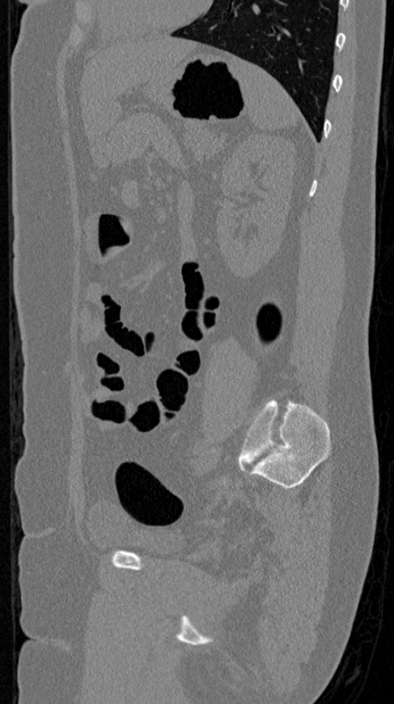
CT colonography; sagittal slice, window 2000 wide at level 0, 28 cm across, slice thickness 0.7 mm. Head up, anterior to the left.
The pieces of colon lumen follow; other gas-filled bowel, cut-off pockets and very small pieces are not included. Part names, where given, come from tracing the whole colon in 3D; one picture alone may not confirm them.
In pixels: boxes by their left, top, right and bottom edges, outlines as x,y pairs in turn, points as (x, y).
Patient prone (lying on the front): fluid settles along the front wall.
The plane lies 6 cm left of the midline. 3 separate pieces of colon lumen.
1. Transverse colon: (l=82, t=214, r=128, b=253); 2.4 cm wide; fluid fills about 40%, untagged (10 HU), up to 17 mm deep, fluid at (l=82, t=214, r=105, b=253).
2. Sigmoid colon: (l=116, t=463, r=182, b=524); 3.0 cm wide; gas-filled, no fluid.
3. Descending colon: (l=257, t=305, r=280, b=340); 1.6 cm wide; no fluid.